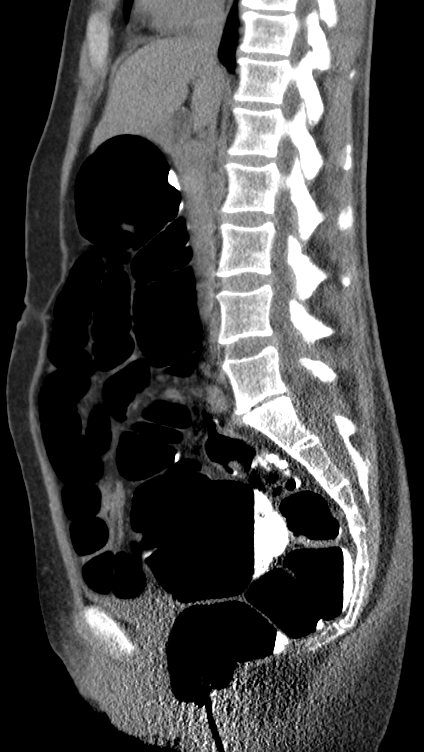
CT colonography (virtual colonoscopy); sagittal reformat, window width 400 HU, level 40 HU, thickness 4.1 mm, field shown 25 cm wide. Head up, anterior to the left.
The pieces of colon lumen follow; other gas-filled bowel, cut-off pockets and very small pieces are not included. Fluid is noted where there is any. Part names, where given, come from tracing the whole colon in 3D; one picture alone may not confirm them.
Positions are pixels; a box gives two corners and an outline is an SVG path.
Patient supine: fluid settles along the back wall.
The plane lies in the midline. Colon lumen: 13 pieces.
1. Transverse colon running into the hepatic flexure: x1=77 y1=136 x2=179 y2=247; 4.5 cm wide; a little fluid, tagged (1210 HU), up to 8 mm deep, fluid at x1=167 y1=170 x2=179 y2=188.
2. Ascending colon: x1=118 y1=434 x2=173 y2=478; 2.3 cm wide.
3. Ascending colon running into the cecum: x1=132 y1=475 x2=294 y2=600; 6.2 cm wide; 15% of it is fluid, contrast-tagged, about 800 HU, up to 29 mm deep, fluid at x1=245 y1=489 x2=294 y2=576.
4. Ascending colon near the hepatic flexure: outline M177 221L182 227L185 241L176 252L179 253L187 249L188 261L140 283L141 278L135 273L134 259Z; 1.8 cm wide.
5. Ascending colon: x1=135 y1=270 x2=197 y2=363; 3.0 cm wide.
6. Ascending colon: x1=137 y1=425 x2=177 y2=441; 0.7 cm wide.
7. Ascending colon: x1=149 y1=407 x2=184 y2=425; 0.9 cm wide.
8. Rectum: outline M230 603L242 604L255 612L271 629L279 631L286 643L279 654L246 656L241 661L236 656L230 676L218 688L212 684L214 675L205 658L198 673L199 702L195 695L193 699H180L174 691L169 663L176 621L191 608Z; 3.3 cm wide; about 5% fluid, contrast-tagged, about 1000 HU, up to 12 mm deep, fluid at x1=268 y1=631 x2=287 y2=654.
9. Ascending colon: x1=171 y1=462 x2=194 y2=470; 0.5 cm wide.
10. Ascending colon: x1=172 y1=360 x2=189 y2=373; 0.6 cm wide.
11. Sigmoid colon: outline M212 430L215 431L218 436L238 442L243 451L242 457L241 458L239 455H233L232 457L228 458L227 461L223 462L212 458L208 447L210 438L212 436L210 433Z; 1.3 cm wide.
12. Upper rectum or lowest sigmoid colon: outline M342 548L351 560L350 600L344 610L331 617L321 615L317 619L321 629L290 635L248 598L253 588L273 571L286 574L291 581L299 580L296 571L287 565V557L292 553Z; 3.1 cm wide; about 10% fluid, tagged (860 HU), up to 8 mm deep, fluid at x1=340 y1=548 x2=352 y2=610 and x1=314 y1=619 x2=321 y2=629.
13. Sigmoid colon: x1=282 y1=493 x2=337 y2=536; 2.1 cm wide.